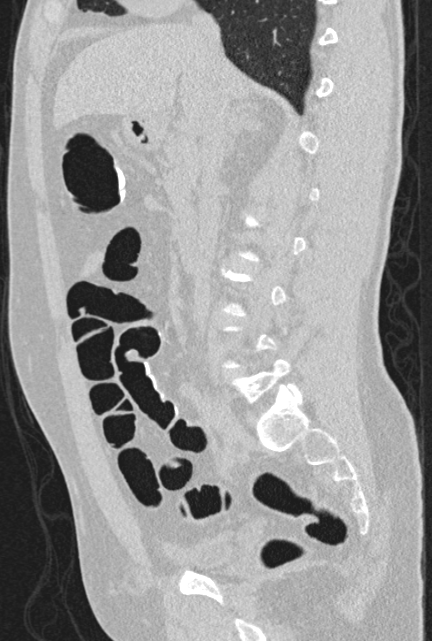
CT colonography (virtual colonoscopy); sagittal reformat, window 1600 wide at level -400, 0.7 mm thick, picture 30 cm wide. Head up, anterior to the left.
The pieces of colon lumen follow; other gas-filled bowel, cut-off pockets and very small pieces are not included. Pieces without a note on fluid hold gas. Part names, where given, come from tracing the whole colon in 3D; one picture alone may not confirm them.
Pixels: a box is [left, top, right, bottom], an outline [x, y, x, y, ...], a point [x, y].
Patient supine (face up): fluid settles along the posterior wall.
The plane lies 3 cm right of the midline. 4 separate pieces of colon lumen.
Transverse colon at [63, 135, 125, 212]: 3.7 cm wide, 5% of it is fluid, tagged bright, near 980 HU, fluid at [113, 162, 125, 199]. Sigmoid colon at [185, 486, 220, 518]: 1.7 cm wide. Rectum near the sigmoid colon at outline [266, 473, 284, 482, 296, 497, 309, 502, 313, 512, 317, 514, 326, 512, 334, 519, 338, 518, 345, 527, 343, 540, 329, 543, 309, 534, 306, 527, 318, 524, 320, 521, 313, 512, 303, 511, 298, 515, 270, 507, 260, 501, 254, 494, 254, 484, 261, 475]: 2.0 cm wide. Rectum at [262, 541, 301, 566]: 1.6 cm wide.